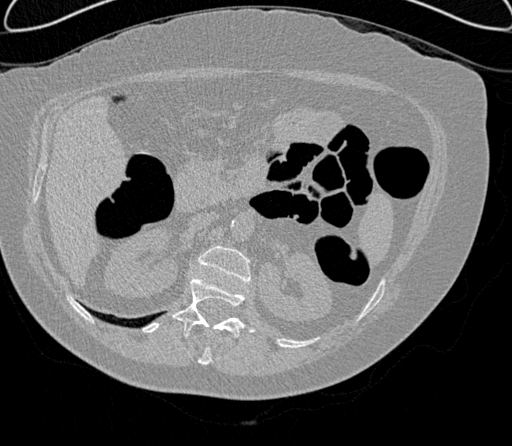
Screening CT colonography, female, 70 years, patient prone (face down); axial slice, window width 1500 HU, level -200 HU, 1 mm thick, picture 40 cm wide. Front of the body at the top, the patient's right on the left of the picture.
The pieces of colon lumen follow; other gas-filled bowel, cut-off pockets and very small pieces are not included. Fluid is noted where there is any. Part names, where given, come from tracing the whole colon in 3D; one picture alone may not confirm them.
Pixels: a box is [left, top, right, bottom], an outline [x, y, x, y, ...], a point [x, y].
The slice lies about 10 cm above the top of the iliac crests. Colon lumen: 3 pieces.
1. Colon, on the patient's right: outline [141, 152, 157, 159, 169, 176, 173, 190, 171, 209, 164, 218, 145, 222, 129, 235, 112, 237, 101, 234, 97, 228, 96, 211, 107, 198, 112, 204, 115, 202, 112, 195, 123, 181, 132, 178, 126, 174, 130, 159]; 3.8 cm wide.
2. Colon, on the patient's left: [315, 236, 368, 284]; 2.5 cm wide.
3. Colon, on the patient's left: [374, 147, 428, 198]; 3.8 cm wide.